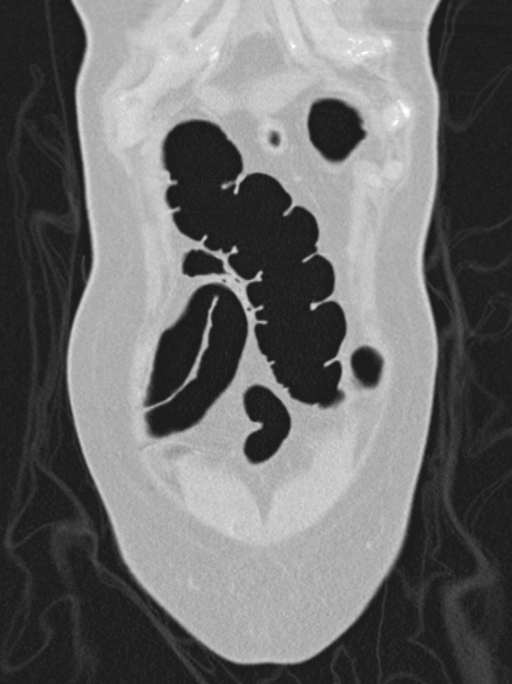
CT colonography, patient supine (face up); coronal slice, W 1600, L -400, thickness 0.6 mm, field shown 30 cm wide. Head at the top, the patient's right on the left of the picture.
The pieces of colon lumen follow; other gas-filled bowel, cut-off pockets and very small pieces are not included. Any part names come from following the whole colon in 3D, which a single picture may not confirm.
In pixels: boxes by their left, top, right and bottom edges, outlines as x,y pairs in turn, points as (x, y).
Colon lumen: 3 pieces.
1. Transverse colon, across the midline: outline (189,122,219,128,240,156,241,170,220,184,222,190,234,184,236,195,247,176,261,173,290,198,284,217,297,206,314,218,315,250,301,261,324,258,333,284,309,309,336,303,345,324,334,357,322,363,340,367,340,396,325,406,294,398,277,380,275,360,268,361,260,349,255,328,268,321,257,318,264,306,253,305,247,287,263,279,263,270,243,278,229,262,239,252,236,245,228,252,210,249,207,234,192,238,175,222,181,208,171,207,167,191,178,182,166,167,164,147,170,132); 3.8 cm wide; filled with gas.
2. Transverse colon near the splenic flexure, on the patient's left: (l=309, t=100, r=363, b=159); 2.9 cm wide; gas-filled, no fluid.
3. Transverse colon, on the patient's left: (l=352, t=348, r=380, b=384); 1.5 cm wide; gas-filled, no fluid.